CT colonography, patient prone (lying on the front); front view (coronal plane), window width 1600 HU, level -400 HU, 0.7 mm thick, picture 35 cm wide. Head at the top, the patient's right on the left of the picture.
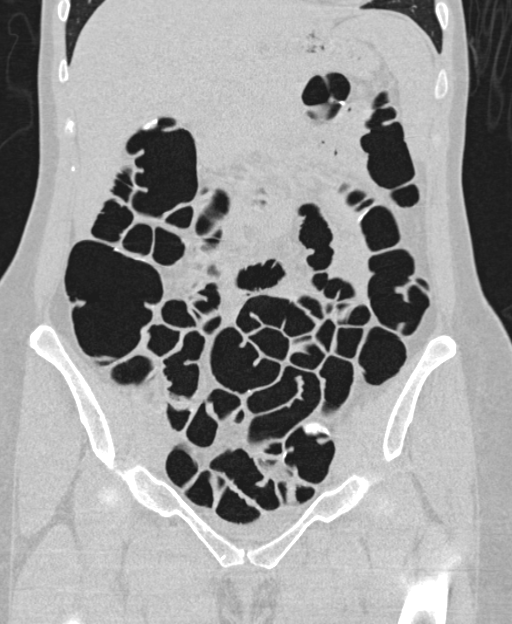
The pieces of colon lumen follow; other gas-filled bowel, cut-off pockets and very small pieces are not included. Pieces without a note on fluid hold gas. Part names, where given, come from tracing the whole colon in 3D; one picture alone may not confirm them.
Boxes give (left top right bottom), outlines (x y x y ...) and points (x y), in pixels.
Colon lumen: 16 pieces.
1. Ascending colon near the cecum, on the patient's right: (65 241 162 357); 4.4 cm wide.
2. Cecum, on the patient's right: (113 356 150 383); 1.5 cm wide.
3. Transverse colon running into the right colic (hepatic) flexure, on the patient's right: (127 118 196 216); 3.6 cm wide.
4. Transverse colon, on the patient's right: (166 207 192 227); 1.2 cm wide.
5. Transverse colon, on the patient's right: (196 215 210 233); 0.8 cm wide.
6. Sigmoid colon, near the midline: outline (227 328 233 328 241 336 237 345 239 348 244 348 249 343 257 352 251 364 254 368 264 358 279 364 277 375 271 382 240 392 218 381 212 369 211 355 216 337); 2.7 cm wide.
7. Transverse colon, near the midline: (212 192 227 214); 0.9 cm wide.
8. Sigmoid colon, on the patient's left: outline (300 427 306 436 316 437 315 442 317 444 324 445 328 441 333 444 333 453 327 471 317 483 302 478 297 466 295 464 290 465 285 461 287 454 294 451 293 445 286 446 286 441); 2.3 cm wide; gas-filled; some tagged residue lies along the wall.
9. Splenic flexure, on the patient's left: (302 74 349 104); 1.6 cm wide.
10. Transverse colon, on the patient's left: (348 192 363 203); 0.7 cm wide.
11. Sigmoid-descending junction, on the patient's left: (359 328 405 384); 2.8 cm wide.
12. Splenic flexure running into the transverse colon, on the patient's left: (361 108 413 187); 2.9 cm wide.
13. Transverse colon, on the patient's left: (362 206 398 250); 2.2 cm wide; gas, with bright residue at its wall.
14. Transverse colon, on the patient's left: outline (398 249 410 256 413 269 404 283 393 287 393 292 400 294 401 299 409 303 409 290 414 286 428 300 428 305 409 334 403 333 406 326 404 321 398 322 395 328 382 323 374 312 368 294 369 282 375 274 369 267 369 260 372 256); 2.3 cm wide.
15. Splenic flexure, on the patient's left: (375 94 386 107); 0.7 cm wide.
16. Transverse colon near the splenic flexure, on the patient's left: (392 185 418 206); 1.3 cm wide.